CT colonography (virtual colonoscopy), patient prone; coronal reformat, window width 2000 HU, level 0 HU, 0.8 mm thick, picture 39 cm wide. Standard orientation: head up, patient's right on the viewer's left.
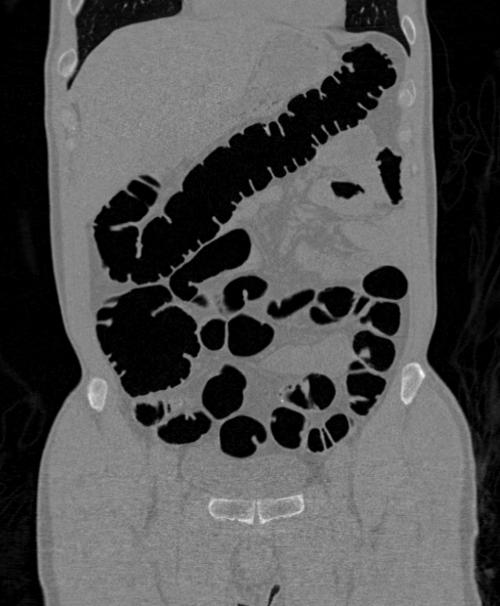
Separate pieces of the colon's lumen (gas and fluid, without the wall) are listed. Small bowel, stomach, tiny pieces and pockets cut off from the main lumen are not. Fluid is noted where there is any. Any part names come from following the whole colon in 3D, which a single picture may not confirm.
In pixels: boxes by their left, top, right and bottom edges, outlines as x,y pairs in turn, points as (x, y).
The open lumen of the colon shows in 9 places.
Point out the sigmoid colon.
Near the midline, (l=203, t=365, r=245, b=418), 3.0 cm wide; near the midline, (l=220, t=416, r=265, b=457), 2.4 cm wide; on the patient's left, (l=271, t=407, r=303, b=447), 2.0 cm wide; on the patient's left, (l=308, t=429, r=322, b=450), 1.0 cm wide; on the patient's left, (l=326, t=415, r=347, b=441), 1.5 cm wide; on the patient's left, outline (365,373,377,376,383,379,385,383,380,393,374,395,375,400,366,409,367,412,365,414,359,414,351,407,352,403,355,404,357,401,366,402,370,399,360,394,351,394,348,390,347,379,349,375), 1.8 cm wide; on the patient's left, (l=350, t=361, r=362, b=369), 0.6 cm wide.
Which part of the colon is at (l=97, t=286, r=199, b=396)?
Cecum, 5.0 cm wide.
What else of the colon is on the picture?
Transverse colon near the splenic flexure, across the midline, outline (365,44,385,54,391,62,386,67,395,74,391,85,377,86,378,96,366,92,376,100,374,108,357,101,365,116,345,129,333,120,334,134,322,123,324,142,310,134,317,144,310,143,314,155,304,157,302,165,292,157,295,169,284,165,282,176,267,166,271,178,261,189,248,178,252,193,238,191,241,199,230,201,235,208,226,221,212,215,218,225,212,238,197,239,199,246,182,253,167,275,158,272,155,281,140,284,130,272,122,282,111,277,94,226,120,191,136,199,128,189,135,180,156,193,139,219,108,227,137,229,138,259,144,228,156,217,172,222,165,207,197,165,255,124,264,124,270,136,274,122,284,137,279,117,295,116,289,102,313,89,321,100,326,97,325,79,340,84,334,73,341,74,342,67,353,73,354,63,342,57), 3.9 cm wide.